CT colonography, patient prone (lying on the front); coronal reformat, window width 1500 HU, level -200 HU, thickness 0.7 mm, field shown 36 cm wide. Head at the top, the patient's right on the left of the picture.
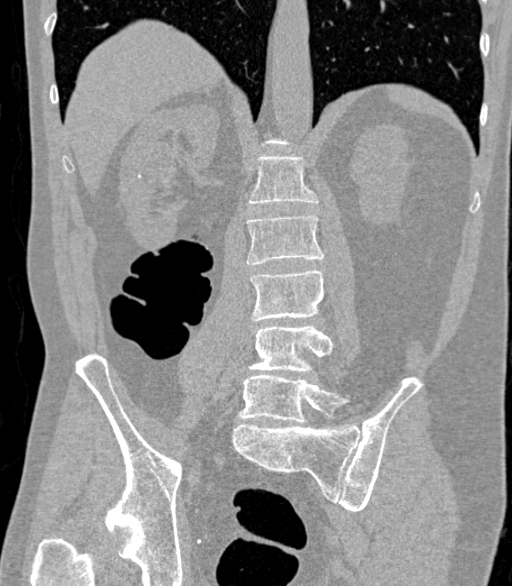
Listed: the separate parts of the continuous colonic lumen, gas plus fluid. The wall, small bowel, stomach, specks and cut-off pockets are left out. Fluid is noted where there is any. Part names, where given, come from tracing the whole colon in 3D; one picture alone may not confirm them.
Pixels: a box is [left, top, right, bottom], an outline [x, y, x, y, ...], a point [x, y].
Colon lumen: 3 pieces.
1. Loop of colon, on the patient's right: [111, 240, 212, 358]; 4.3 cm wide.
2. Rectum, near the midline: [217, 539, 297, 585]; 3.1 cm wide.
3. Rectum, near the midline: outline [248, 489, 255, 492, 260, 489, 279, 495, 290, 504, 304, 528, 305, 542, 302, 547, 292, 547, 266, 538, 241, 524, 237, 518, 241, 506, 235, 505, 234, 500, 239, 492]; 3.1 cm wide.